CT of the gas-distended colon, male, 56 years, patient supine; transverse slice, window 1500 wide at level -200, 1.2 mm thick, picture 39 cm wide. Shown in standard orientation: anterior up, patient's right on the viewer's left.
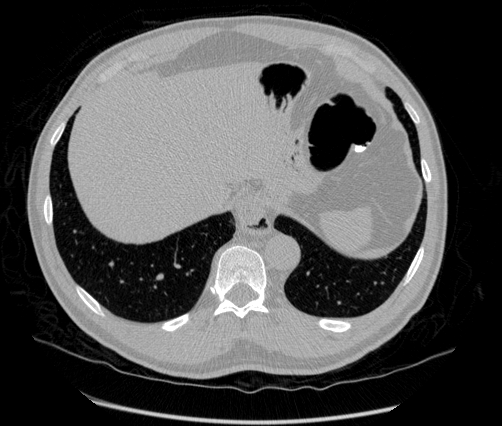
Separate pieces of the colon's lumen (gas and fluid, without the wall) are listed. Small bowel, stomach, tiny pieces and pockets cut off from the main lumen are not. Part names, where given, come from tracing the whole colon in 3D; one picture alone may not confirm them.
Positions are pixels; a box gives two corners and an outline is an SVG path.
Height: about 18 cm above the top of the iliac crests. The open lumen of the colon shows in one place.
1. Splenic flexure, on the patient's left: outline M338 95L348 96L371 119L375 128L370 140L358 144L351 142L343 159L323 170L317 168L310 159L312 154L309 147L314 145L309 141V132L318 108L324 104L334 106L336 103L332 99Z; 3.5 cm wide; gas-filled; some tagged residue lies along the wall.
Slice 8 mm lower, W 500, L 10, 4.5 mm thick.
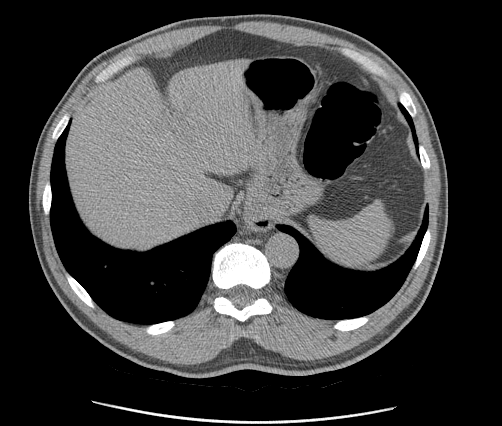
One piece of colon lumen.
1. Splenic flexure, on the patient's left: outline M337 84L351 86L370 96L369 101L379 112L378 121L372 123L374 131L369 137L351 141L353 147L363 146V150L339 175L317 176L305 165V142L316 113L324 106L323 99Z; 4.0 cm wide; gas only.
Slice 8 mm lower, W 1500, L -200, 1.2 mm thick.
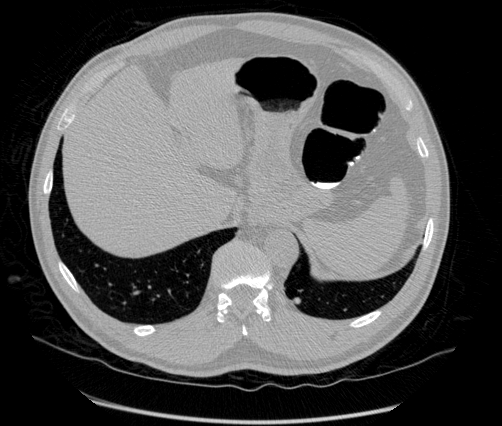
Colon lumen: 2 pieces.
1. Splenic flexure, on the patient's left: outline M315 129L351 141L357 139L364 141L359 153L345 161L347 166L345 173L338 184L330 188L312 184L302 161L307 137Z; 3.4 cm wide; about 5% fluid, tagged (920 HU), up to 6 mm deep, fluid at x1=312 y1=181 x2=338 y2=188.
2. Splenic flexure, on the patient's left: x1=322 y1=80 x2=384 y2=132; 3.6 cm wide; gas-filled, no fluid.